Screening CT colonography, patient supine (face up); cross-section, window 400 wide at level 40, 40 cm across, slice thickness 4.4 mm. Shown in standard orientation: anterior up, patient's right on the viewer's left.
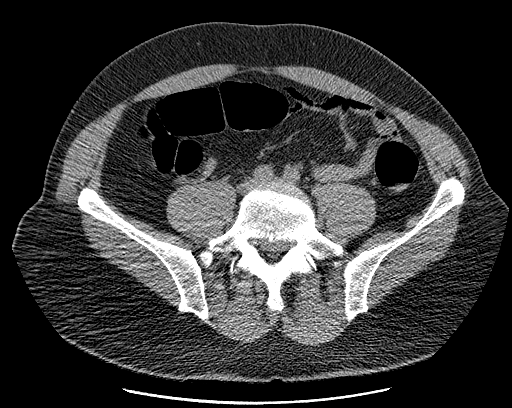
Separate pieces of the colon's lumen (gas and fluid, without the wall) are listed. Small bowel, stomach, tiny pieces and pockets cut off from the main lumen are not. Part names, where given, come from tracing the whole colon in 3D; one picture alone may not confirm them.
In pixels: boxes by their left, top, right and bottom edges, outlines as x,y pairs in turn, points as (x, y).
The slice lies about 4 cm below the top of the iliac crests. 6 separate pieces of colon lumen.
1. Colon, on the patient's right: (l=149, t=113, r=164, b=133); 0.7 cm wide; no fluid.
2. Colon, on the patient's right: (l=153, t=137, r=176, b=169); 1.5 cm wide; gas-filled, no fluid.
3. Colon, on the patient's right: (l=157, t=89, r=223, b=133); 3.4 cm wide; filled with gas.
4. Colon, on the patient's right: (l=176, t=142, r=200, b=172); 1.6 cm wide; gas only.
5. Colon, near the midline: (l=221, t=82, r=286, b=128); 3.3 cm wide; gas only.
6. Colon, on the patient's left: (l=376, t=143, r=417, b=182); 2.5 cm wide; no fluid.